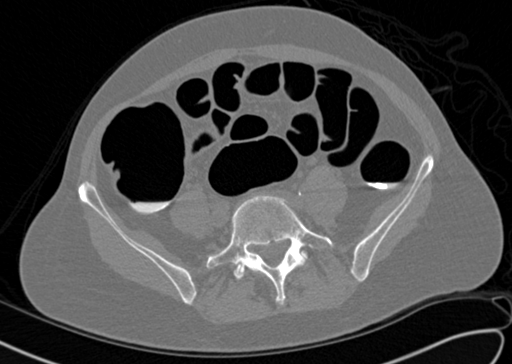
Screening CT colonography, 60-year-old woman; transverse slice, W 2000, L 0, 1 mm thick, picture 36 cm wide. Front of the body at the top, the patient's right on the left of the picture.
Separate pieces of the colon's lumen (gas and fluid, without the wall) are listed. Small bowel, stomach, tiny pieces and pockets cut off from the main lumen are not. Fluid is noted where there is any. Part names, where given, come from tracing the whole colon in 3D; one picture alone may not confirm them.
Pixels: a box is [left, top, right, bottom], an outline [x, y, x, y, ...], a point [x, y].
Patient supine (face up): fluid settles along the back wall.
Height: about 2 cm below the iliac crests. 3 separate pieces of colon lumen.
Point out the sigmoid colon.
Near the midline, [209, 136, 296, 195], 3.3 cm wide.
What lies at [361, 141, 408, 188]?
Junction of the sigmoid and descending colon, 3.0 cm wide, fluid fills about 10%, contrast-tagged, about 1190 HU, up to 6 mm deep, fluid at [367, 181, 400, 188].
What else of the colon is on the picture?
Cecum near the ascending colon, on the patient's right, [101, 103, 183, 212], 5.1 cm wide, fluid fills about 5%, tagged (660 HU), up to 10 mm deep, fluid at [130, 199, 170, 212].